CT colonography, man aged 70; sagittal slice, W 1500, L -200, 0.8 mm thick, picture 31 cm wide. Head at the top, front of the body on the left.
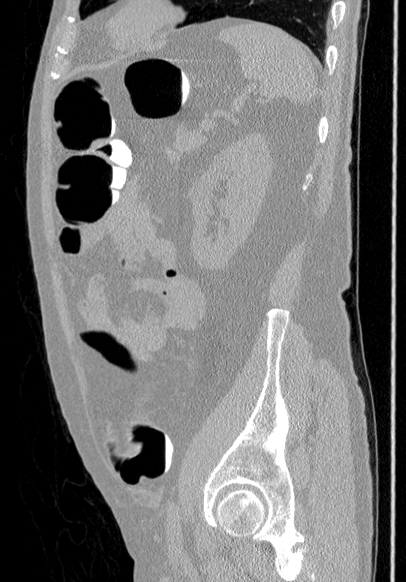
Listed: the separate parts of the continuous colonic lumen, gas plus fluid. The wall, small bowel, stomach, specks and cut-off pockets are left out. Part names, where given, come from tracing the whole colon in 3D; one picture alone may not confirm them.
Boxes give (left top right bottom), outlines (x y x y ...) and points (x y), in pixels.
Patient supine: fluid settles along the back wall.
The plane lies 9 cm left of the midline. Colon lumen: 5 pieces.
1. Transverse colon: (54 79 114 149); 3.6 cm wide; a little fluid, contrast-tagged, about 1020 HU, up to 4 mm deep, fluid at (110 120 114 133).
2. Transverse colon: (56 155 130 223); 3.8 cm wide; 15% of it is fluid, contrast-tagged, about 1050 HU, up to 19 mm deep, fluid at (107 161 130 203).
3. Transverse colon: (99 143 131 156); 1.0 cm wide; 80% of it is fluid, contrast-tagged, about 1500 HU, up to 17 mm deep, fluid at (110 143 131 156).
4. Sigmoid colon: outline (138 427 147 427 167 435 172 447 171 458 167 471 163 471 155 477 140 475 137 482 128 483 115 466 116 462 120 461 121 464 142 451 143 442 134 440 133 432); 2.4 cm wide; 10% of it is fluid, tagged bright, near 1270 HU, up to 7 mm deep, fluid at (164 435 172 469).
5. Left colic (splenic) flexure: (125 59 188 117); 4.3 cm wide; about 5% fluid, tagged (820 HU), up to 8 mm deep, fluid at (179 72 188 104).